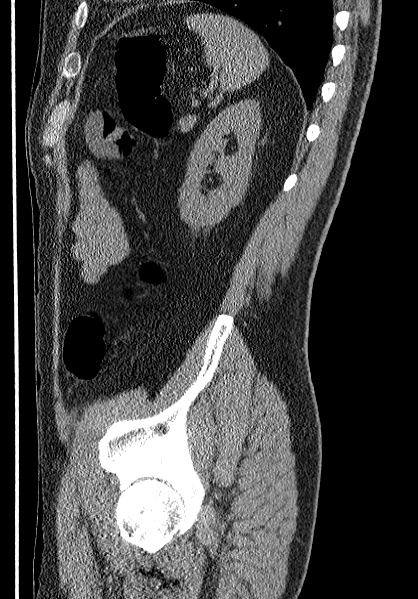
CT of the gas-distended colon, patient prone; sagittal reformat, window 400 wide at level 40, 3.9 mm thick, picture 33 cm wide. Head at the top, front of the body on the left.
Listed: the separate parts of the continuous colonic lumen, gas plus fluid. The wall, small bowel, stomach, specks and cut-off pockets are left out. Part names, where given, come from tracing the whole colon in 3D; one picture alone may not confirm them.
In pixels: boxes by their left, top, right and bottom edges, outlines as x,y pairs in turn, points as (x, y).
The plane lies 8 cm left of the midline. The open lumen of the colon shows in 2 places.
Junction of the sigmoid and descending colon at (l=64, t=317, r=104, b=376): 2.8 cm wide, gas-filled, no fluid. Descending colon running into the left colic (splenic) flexure at (l=116, t=38, r=169, b=133): 3.6 cm wide, gas only.